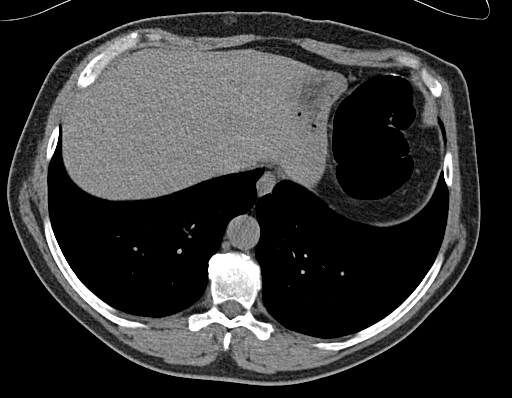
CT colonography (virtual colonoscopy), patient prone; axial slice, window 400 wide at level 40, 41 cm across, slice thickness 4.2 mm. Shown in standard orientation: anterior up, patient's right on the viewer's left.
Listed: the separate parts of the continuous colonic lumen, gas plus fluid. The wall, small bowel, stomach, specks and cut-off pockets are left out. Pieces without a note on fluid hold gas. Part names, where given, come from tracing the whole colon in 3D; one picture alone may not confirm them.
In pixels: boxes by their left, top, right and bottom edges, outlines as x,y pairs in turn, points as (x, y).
Height: about 21 cm above the iliac crests. The open lumen of the colon shows in one place.
1. Descending colon running into the splenic flexure, on the patient's left: (l=333, t=74, r=413, b=198); 4.8 cm wide; a trace of fluid.
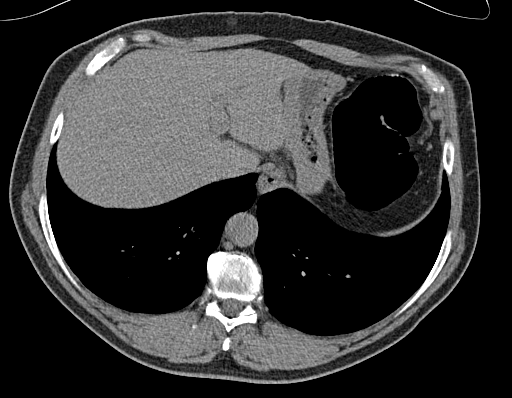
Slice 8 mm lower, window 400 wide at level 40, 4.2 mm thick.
The open lumen of the colon shows in one place.
1. Descending colon running into the splenic flexure, on the patient's left: (l=333, t=74, r=419, b=207); 5.0 cm wide; a trace of fluid.
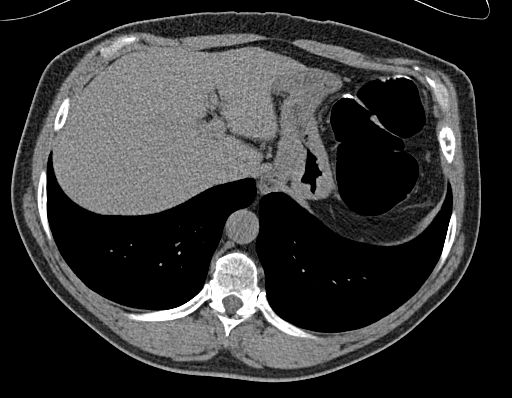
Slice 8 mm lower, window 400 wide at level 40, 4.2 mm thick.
The open lumen of the colon shows in 2 places.
1. Descending colon running into the splenic flexure, on the patient's left: outline (346,97,357,97,367,119,400,142,400,148,392,147,391,152,410,156,417,167,410,189,379,213,354,209,340,192,338,152,345,141,337,138,331,120,333,108); 5.3 cm wide; a trace of fluid.
2. Splenic flexure, on the patient's left: outline (390,77,405,78,416,89,423,120,408,136,401,136,383,124,379,115,358,94,372,81); 3.6 cm wide; almost all gas.